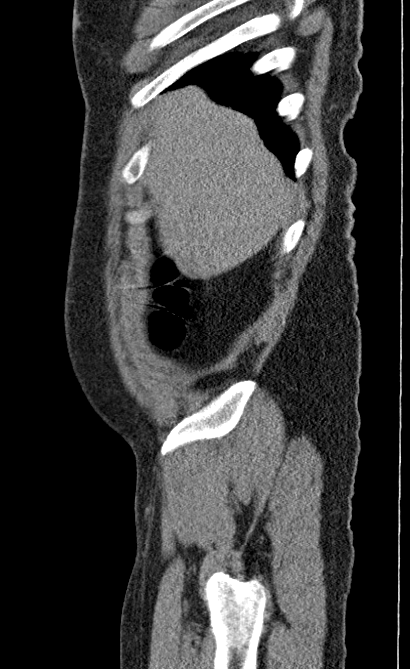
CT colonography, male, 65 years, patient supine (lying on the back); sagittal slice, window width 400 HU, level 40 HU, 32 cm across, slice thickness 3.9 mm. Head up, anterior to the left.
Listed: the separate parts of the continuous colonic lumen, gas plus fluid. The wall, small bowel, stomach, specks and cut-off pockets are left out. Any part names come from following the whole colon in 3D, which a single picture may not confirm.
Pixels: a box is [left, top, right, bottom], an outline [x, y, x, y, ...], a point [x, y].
The plane lies 13 cm right of the midline. The open lumen of the colon shows in 4 places.
Ascending colon at [154, 313, 181, 343]: 1.9 cm wide, gas only. Ascending colon at [156, 263, 172, 281]: 1.1 cm wide, gas only. Ascending colon at [157, 287, 184, 303]: 1.2 cm wide, filled with gas. Ascending colon at [174, 306, 189, 315]: 0.7 cm wide, filled with gas.